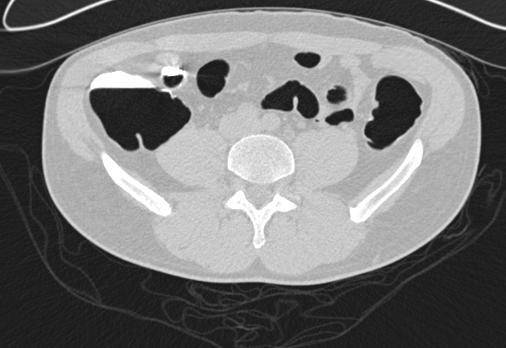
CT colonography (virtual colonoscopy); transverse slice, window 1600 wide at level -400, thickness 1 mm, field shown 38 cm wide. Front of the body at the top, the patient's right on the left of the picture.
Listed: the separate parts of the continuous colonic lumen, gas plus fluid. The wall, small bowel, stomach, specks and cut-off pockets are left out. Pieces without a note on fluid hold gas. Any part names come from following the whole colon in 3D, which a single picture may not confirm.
Pixels: a box is [left, top, right, bottom], an outline [x, y, x, y, ...], a point [x, y].
The fluid lies against the front wall of the bowel, so the patient is prone (lying on the front).
The slice lies about 1 cm below the iliac crests. Colon lumen: 2 pieces.
| Part | Side | Place | Width | Content |
| --- | --- | --- | --- | --- |
| cecum | on the patient's right | [90, 71, 189, 149] | 4.4 cm | 15% of it is fluid, tagged (920 HU), up to 15 mm deep, fluid at [90, 71, 153, 90] |
| descending colon near the sigmoid colon | on the patient's left | outline [391, 76, 403, 79, 412, 87, 421, 101, 420, 112, 403, 133, 389, 144, 377, 148, 370, 145, 369, 143, 374, 142, 365, 134, 365, 128, 374, 120, 373, 110, 379, 107, 379, 101, 376, 99, 377, 86, 383, 78] | 3.1 cm | gas |